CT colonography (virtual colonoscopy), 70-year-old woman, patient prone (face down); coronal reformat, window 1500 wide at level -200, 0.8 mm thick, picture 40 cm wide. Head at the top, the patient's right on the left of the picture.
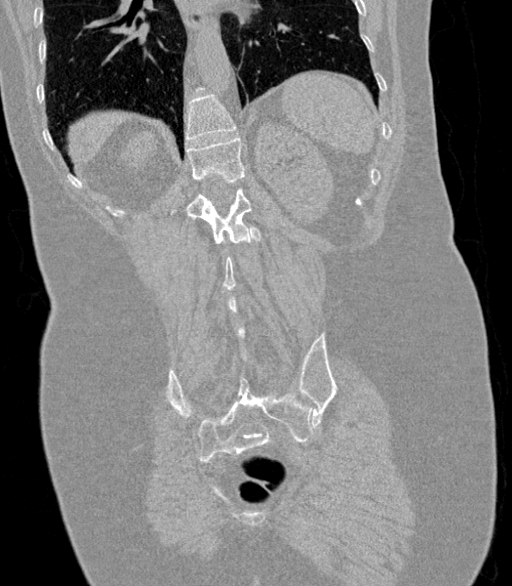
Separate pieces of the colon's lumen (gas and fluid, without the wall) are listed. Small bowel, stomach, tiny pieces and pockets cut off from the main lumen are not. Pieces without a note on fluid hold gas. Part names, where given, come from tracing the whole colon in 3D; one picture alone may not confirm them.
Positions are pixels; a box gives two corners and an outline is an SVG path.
Colon lumen: 2 pieces.
| Part | Side | Place | Width |
| --- | --- | --- | --- |
| colon | near the midline | x1=240 y1=482 x2=267 y2=501 | 1.4 cm |
| colon | near the midline | outline M257 458L277 462L283 468L282 478L278 482V484L271 486L273 488L274 487L272 489H269L266 486L271 484L266 479L249 475L246 472L244 464L249 463L250 461Z | 1.6 cm |